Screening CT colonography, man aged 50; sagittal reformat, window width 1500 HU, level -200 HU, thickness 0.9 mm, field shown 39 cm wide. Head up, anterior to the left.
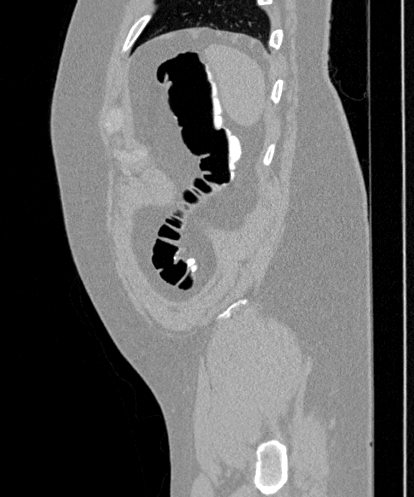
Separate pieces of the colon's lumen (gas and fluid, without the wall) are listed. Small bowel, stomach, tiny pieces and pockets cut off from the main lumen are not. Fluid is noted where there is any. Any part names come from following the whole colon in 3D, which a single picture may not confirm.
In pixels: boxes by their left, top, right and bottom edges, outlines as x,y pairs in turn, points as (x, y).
The fluid lies against the posterior wall of the bowel, so the patient is supine.
The plane lies 15 cm left of the midline. 7 separate pieces of colon lumen.
1. Colon: outline (157,239,177,248,172,256,173,265,176,265,180,260,186,265,183,275,174,284,167,282,161,276,160,272,162,272,164,268,156,268,153,263,153,249); 1.8 cm wide; gas, with bright residue at its wall.
2. Colon: outline (187,52,195,53,211,74,221,109,221,126,239,143,240,155,227,182,217,183,204,177,212,172,201,169,201,160,211,154,195,154,188,148,182,136,183,126,170,106,169,90,173,82,167,72,161,82,157,76,164,62); 4.5 cm wide; fluid fills about 15%, contrast-tagged, about 660 HU, fluid at outline (205,71,209,71,211,74,211,80,215,85,216,98,221,109,219,114,222,120,221,126,228,129,230,134,237,138,239,143,240,155,233,163,234,167,232,170,232,177,229,177,230,174,228,170,227,158,228,144,225,131,222,128,213,127,211,113,212,102,210,97,211,87,207,80).
3. Colon: outline (163,225,175,231,179,235,178,238,174,239,167,236,160,236,158,232); 1.0 cm wide.
4. Colon: (l=166, t=218, r=180, b=227); 0.5 cm wide.
5. Colon: (l=179, t=276, r=191, b=288); 0.8 cm wide.
6. Colon: (l=184, t=191, r=196, b=202); 0.9 cm wide.
7. Colon: (l=194, t=178, r=210, b=192); 0.8 cm wide.